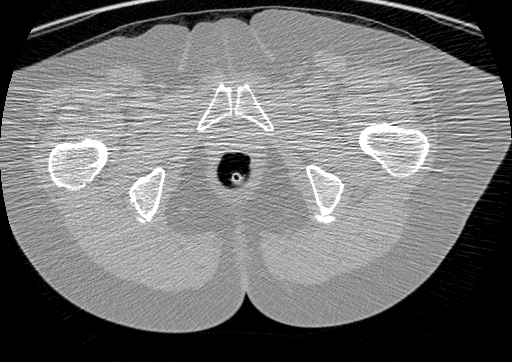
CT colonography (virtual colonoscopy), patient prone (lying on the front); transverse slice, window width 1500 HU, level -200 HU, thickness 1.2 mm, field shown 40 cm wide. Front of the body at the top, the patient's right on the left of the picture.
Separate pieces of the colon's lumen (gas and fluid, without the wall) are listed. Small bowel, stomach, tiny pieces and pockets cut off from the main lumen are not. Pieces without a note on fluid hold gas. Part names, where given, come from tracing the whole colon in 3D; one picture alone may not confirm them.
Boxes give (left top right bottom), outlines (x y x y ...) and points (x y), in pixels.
The slice lies about 18 cm below the iliac crests. The open lumen of the colon shows in one place.
Rectum at outline (237 153 240 153 249 158 247 165 248 171 242 174 237 170 232 170 229 173 231 174 230 177 227 179 230 181 230 183 226 185 219 178 218 174 221 172 217 170 219 169 218 167 221 161 224 159 222 157 224 155 235 155): 1.3 cm wide, gas-filled; some tagged residue lies along the wall.